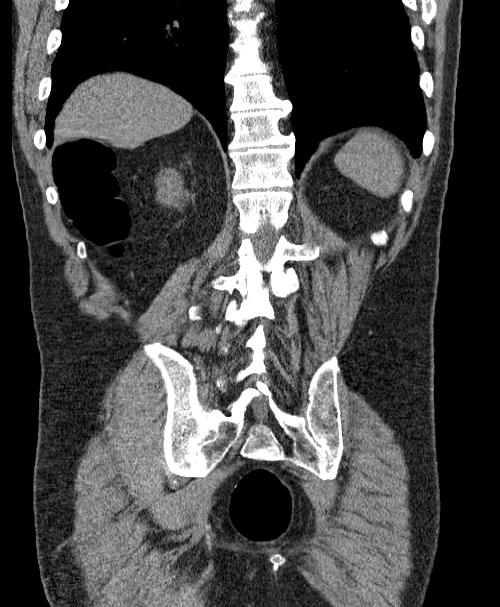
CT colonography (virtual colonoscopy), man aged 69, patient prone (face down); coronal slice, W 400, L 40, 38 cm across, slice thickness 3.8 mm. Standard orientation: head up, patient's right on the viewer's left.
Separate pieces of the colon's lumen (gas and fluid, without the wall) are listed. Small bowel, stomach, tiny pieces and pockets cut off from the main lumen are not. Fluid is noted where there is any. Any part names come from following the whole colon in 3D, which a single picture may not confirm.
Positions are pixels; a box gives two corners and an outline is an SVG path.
2 separate pieces of colon lumen.
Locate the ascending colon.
On the patient's right, x1=54 y1=141 x2=128 y2=242, 4.0 cm wide.
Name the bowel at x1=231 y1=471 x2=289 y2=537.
Rectum, 4.5 cm wide.